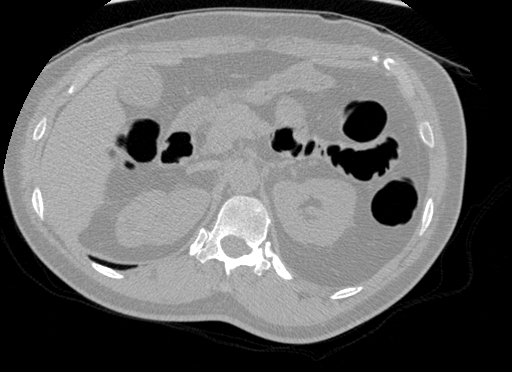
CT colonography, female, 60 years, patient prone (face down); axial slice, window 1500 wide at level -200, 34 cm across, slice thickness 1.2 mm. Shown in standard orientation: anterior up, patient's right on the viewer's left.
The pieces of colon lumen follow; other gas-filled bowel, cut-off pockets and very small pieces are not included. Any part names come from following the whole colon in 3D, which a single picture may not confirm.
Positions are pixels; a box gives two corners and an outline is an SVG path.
Level: about 13 cm above the top of the iliac crests. Colon lumen: 3 pieces.
| Part | Side | Place | Width | Content |
| --- | --- | --- | --- | --- |
| right colic (hepatic) flexure | on the patient's right | outline M144 120L154 122L157 125L158 132L154 140L155 153L153 157L146 161H139L128 152L127 145L119 139H123L126 142L134 124Z | 1.9 cm | gas-filled, no fluid |
| transverse colon | on the patient's left | x1=343 y1=101 x2=385 y2=141 | 2.2 cm | gas only |
| descending colon near the left colic (splenic) flexure | on the patient's left | x1=372 y1=181 x2=416 y2=225 | 2.5 cm | no fluid |